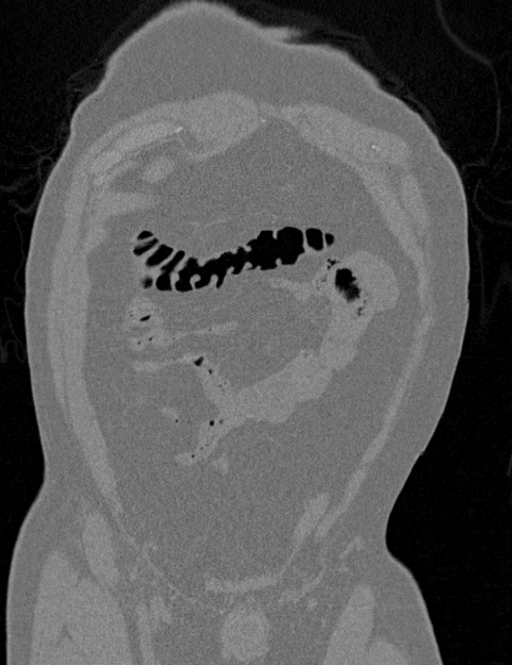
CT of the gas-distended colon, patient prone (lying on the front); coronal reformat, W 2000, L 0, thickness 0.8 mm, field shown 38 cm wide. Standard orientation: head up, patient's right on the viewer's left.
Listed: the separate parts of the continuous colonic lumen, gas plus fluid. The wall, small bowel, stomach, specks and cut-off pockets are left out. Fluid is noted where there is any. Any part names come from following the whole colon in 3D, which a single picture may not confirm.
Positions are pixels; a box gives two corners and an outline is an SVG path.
Colon lumen: 5 pieces.
Transverse colon near the right colic (hepatic) flexure, on the patient's right, at x1=134 y1=239 x2=157 y2=254: 0.4 cm wide. Transverse colon, on the patient's right, at x1=147 y1=245 x2=172 y2=265: 0.8 cm wide. Transverse colon, on the patient's right, at outline M179 251H182L183 254L168 273L170 288L160 289L156 283L158 278L166 270L162 267L166 266Z: 1.0 cm wide. Transverse colon, across the midline, at outline M286 227L295 228L302 234L303 251L297 254L293 263L284 264L278 256L274 267L262 269L259 264L251 268L253 265L248 260L238 272H232L235 269L233 265L227 267L218 286L219 277L212 274L206 284L196 287L195 283L201 277L195 272L188 280L191 288L181 291L176 287V282L180 279L179 272L189 259L195 260L202 267L209 261L219 259L224 253L236 254L240 248L247 253L252 250L248 243L262 231H271V236L276 239L278 232Z: 2.1 cm wide. Transverse colon, on the patient's left, at x1=306 y1=229 x2=322 y2=249: 1.1 cm wide.